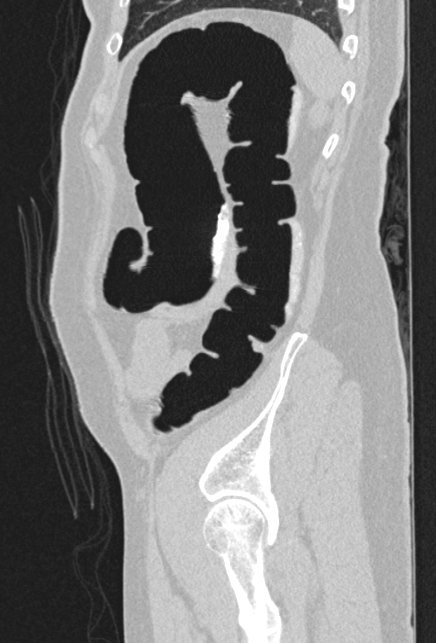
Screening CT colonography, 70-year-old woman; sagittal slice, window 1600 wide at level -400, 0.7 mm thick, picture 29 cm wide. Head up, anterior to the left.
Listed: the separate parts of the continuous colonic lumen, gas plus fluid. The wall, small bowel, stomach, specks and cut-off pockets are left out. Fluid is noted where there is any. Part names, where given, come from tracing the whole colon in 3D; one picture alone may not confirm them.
In pixels: boxes by their left, top, right and bottom edges, outlines as x,y pairs in turn, points as (x, y).
The fluid lies against the posterior wall of the bowel, so the patient is supine.
The plane lies 9 cm left of the midline. Colon lumen: one piece.
1. Stretch from the descending colon to the transverse colon: outline (220,22,242,24,275,42,294,80,288,110,296,111,296,131,290,148,274,155,287,163,289,175,270,183,292,191,294,213,276,223,297,224,301,233,298,291,290,316,269,325,274,331,269,340,246,336,252,351,261,354,250,376,188,421,162,430,154,421,167,384,181,372,189,377,196,355,220,356,203,345,213,314,232,310,225,300,234,288,256,293,257,286,243,282,236,270,238,255,248,247,238,243,243,228,235,226,233,209,244,203,228,191,223,171,233,147,252,143,234,142,228,130,234,114,229,104,243,82,218,99,187,90,179,100,192,114,228,213,223,253,209,255,211,284,199,299,163,300,138,312,106,299,104,279,120,231,132,228,141,239,140,256,128,262,132,272,140,273,154,253,148,238,153,227,145,224,136,195,141,181,127,162,125,126,133,81,147,54,170,34,204,31); 5.4 cm wide; fluid fills about 5%, near 160 HU, up to 13 mm deep, fluid at (l=286, t=110, r=296, b=148), (l=210, t=204, r=228, b=256) and (l=283, t=224, r=302, b=317).